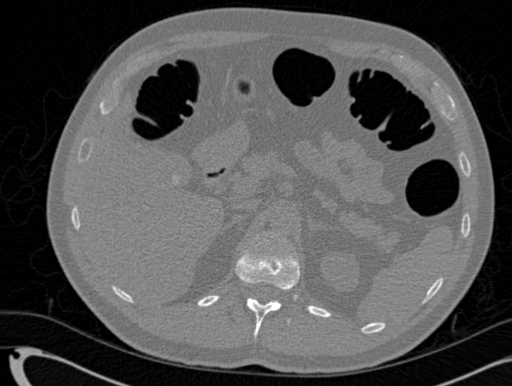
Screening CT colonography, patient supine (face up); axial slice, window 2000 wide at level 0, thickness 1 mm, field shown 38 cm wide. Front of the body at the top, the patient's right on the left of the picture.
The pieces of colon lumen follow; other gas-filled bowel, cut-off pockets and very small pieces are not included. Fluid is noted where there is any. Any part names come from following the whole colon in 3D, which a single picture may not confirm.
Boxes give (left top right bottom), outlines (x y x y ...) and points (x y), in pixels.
Level: about 15 cm above the top of the iliac crests. The open lumen of the colon shows in 4 places.
| Part | Side | Place | Width |
| --- | --- | --- | --- |
| right colic (hepatic) flexure | on the patient's right | outline (178 60 191 63 198 77 195 100 187 98 184 102 191 108 191 113 179 113 181 123 162 136 146 138 135 130 134 119 155 127 158 124 137 110 139 91 149 77 159 76 158 71 162 66 169 64 176 67) | 3.3 cm |
| transverse colon | on the patient's left | (273 49 334 105) | 3.5 cm |
| transverse colon | on the patient's left | outline (367 69 369 79 375 71 384 72 423 103 429 117 418 128 422 130 433 124 429 137 404 149 392 149 388 146 392 143 389 139 383 141 379 137 387 127 391 112 375 128 362 125 362 114 354 116 351 112 356 98 351 95 349 84 352 74 357 72 358 83) | 3.0 cm |
| descending colon | on the patient's left | (406 160 458 215) | 3.7 cm |